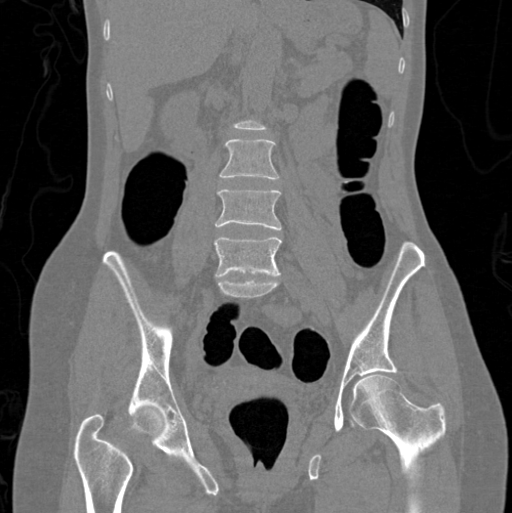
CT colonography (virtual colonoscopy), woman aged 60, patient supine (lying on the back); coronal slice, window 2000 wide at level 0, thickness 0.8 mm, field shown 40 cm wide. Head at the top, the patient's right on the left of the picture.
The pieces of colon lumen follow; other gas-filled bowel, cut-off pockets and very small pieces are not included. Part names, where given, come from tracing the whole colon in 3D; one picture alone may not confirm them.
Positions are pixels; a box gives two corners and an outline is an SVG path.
8 separate pieces of colon lumen.
1. Ascending colon near the hepatic flexure, on the patient's right: x1=122 y1=153 x2=186 y2=244; 4.5 cm wide; gas only.
2. Sigmoid colon near the rectum, near the midline: x1=204 y1=304 x2=237 y2=365; 2.3 cm wide; no fluid.
3. Rectum, near the midline: x1=230 y1=398 x2=287 y2=468; 3.7 cm wide; gas only.
4. Sigmoid colon, near the midline: x1=239 y1=328 x2=280 y2=369; 2.3 cm wide; filled with gas.
5. Sigmoid colon, on the patient's left: x1=292 y1=330 x2=329 y2=381; 2.6 cm wide; filled with gas.
6. Descending colon near the left colic (splenic) flexure, on the patient's left: x1=337 y1=80 x2=381 y2=177; 3.2 cm wide; gas only.
7. Descending colon near the sigmoid colon, on the patient's left: x1=340 y1=194 x2=384 y2=266; 3.0 cm wide; gas only.
8. Descending colon, on the patient's left: x1=344 y1=181 x2=362 y2=190; 0.7 cm wide; gas only.